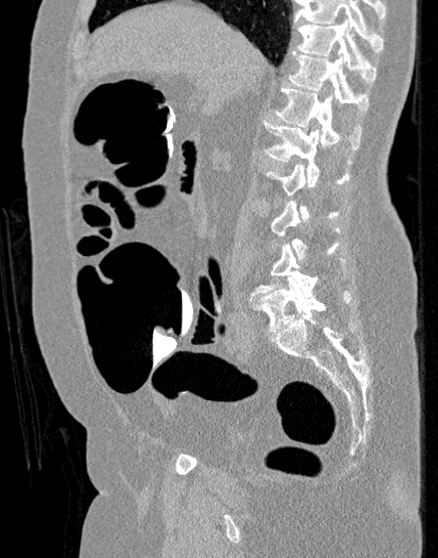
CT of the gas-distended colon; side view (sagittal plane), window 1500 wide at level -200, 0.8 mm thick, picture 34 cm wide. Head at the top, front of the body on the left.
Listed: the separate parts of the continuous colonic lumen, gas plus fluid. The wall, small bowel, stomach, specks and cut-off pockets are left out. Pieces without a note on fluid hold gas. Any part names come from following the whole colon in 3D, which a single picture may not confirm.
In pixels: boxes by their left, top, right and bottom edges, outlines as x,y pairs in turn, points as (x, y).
The fluid lies against the posterior wall of the bowel, so the patient is supine.
The plane lies 2 cm right of the midline. Colon lumen: 6 pieces.
Hepatic flexure at (l=74, t=80, r=175, b=185): 5.0 cm wide, about 5% fluid, tagged (820 HU), fluid at (l=161, t=109, r=175, b=156). Cecum near the ascending colon at (l=78, t=243, r=192, b=392): 5.5 cm wide, fluid fills about 10%, tagged bright, near 1330 HU, up to 20 mm deep, fluid at (l=179, t=290, r=192, b=335) and (l=150, t=331, r=175, b=365). Ascending colon near the hepatic flexure at (l=136, t=185, r=164, b=206): 1.5 cm wide. Sigmoid colon near the rectum at (l=152, t=351, r=256, b=400): 3.3 cm wide. Rectum at (l=267, t=447, r=320, b=475): 2.0 cm wide. Rectum near the sigmoid colon at (l=277, t=382, r=334, b=443): 3.9 cm wide.